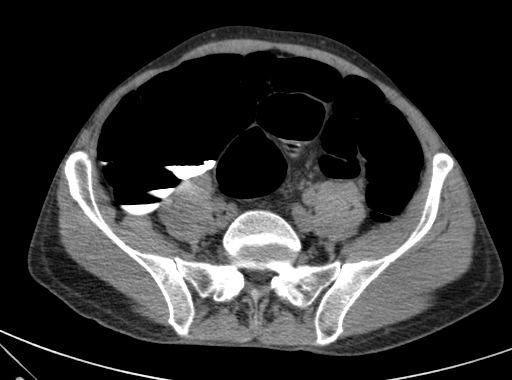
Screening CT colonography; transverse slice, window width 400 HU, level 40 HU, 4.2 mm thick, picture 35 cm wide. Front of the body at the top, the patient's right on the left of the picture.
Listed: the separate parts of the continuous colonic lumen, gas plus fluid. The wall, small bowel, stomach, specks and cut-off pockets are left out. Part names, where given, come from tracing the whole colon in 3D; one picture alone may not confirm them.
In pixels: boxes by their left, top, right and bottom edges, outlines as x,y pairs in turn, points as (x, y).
The fluid lies against the posterior wall of the bowel, so the patient is supine (face up).
The slice lies about 5 cm below the top of the iliac crests. 4 separate pieces of colon lumen.
1. Cecum near the ascending colon, on the patient's right: outline (214,56,239,57,239,77,235,81,253,101,252,119,224,143,212,167,204,171,183,173,173,169,174,161,166,164,157,157,151,158,151,165,176,180,174,188,166,195,158,195,151,188,137,192,137,196,156,204,151,210,135,213,121,207,107,173,118,161,112,156,102,159,99,153,107,121,131,93,140,105,144,104,141,87,154,78,183,64); 6.3 cm wide; fluid fills about 5%, contrast-tagged, about 1210 HU, up to 11 mm deep, fluid at (l=172, t=158, r=214, b=173), (l=152, t=187, r=174, b=195) and (l=121, t=201, r=156, b=213).
2. Sigmoid colon, near the midline: (l=218, t=128, r=285, b=196); 3.6 cm wide; filled with gas.
3. Sigmoid colon, near the midline: (l=258, t=95, r=323, b=138); 2.9 cm wide; filled with gas.
4. Sigmoid-descending junction, on the patient's left: (l=359, t=106, r=421, b=212); 3.5 cm wide; gas only.